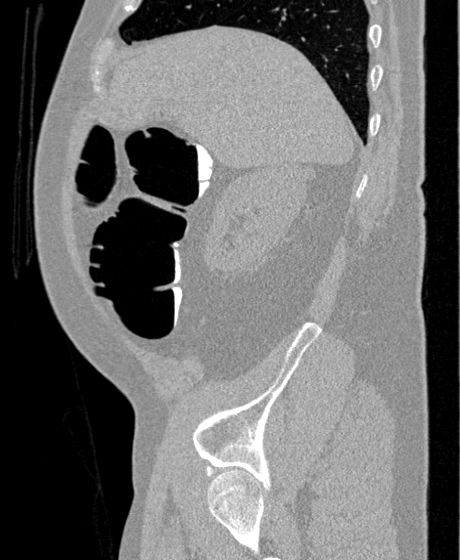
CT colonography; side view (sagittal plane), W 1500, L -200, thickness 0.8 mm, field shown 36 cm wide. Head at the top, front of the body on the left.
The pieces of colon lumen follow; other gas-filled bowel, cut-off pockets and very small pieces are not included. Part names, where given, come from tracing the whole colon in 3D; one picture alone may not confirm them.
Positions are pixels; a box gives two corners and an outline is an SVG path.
Patient supine (face up): fluid settles along the back wall.
The plane lies 9 cm right of the midline. Colon lumen: 3 pieces.
| Part | Place | Width | Content |
| --- | --- | --- | --- |
| transverse colon near the right colic (hepatic) flexure | x1=76 y1=126 x2=115 y2=202 | 2.7 cm | filled with gas |
| ascending colon | x1=90 y1=199 x2=185 y2=338 | 6.1 cm | about 5% fluid, tagged (900 HU), up to 9 mm deep, fluid at x1=170 y1=243 x2=180 y2=285 and x1=172 y1=289 x2=180 y2=321 |
| ascending colon | x1=125 y1=128 x2=212 y2=205 | 4.7 cm | fluid fills about 15%, tagged (970 HU), up to 15 mm deep, fluid at x1=194 y1=144 x2=212 y2=197 |